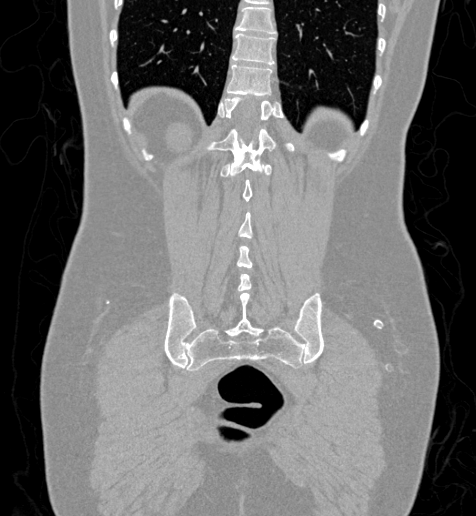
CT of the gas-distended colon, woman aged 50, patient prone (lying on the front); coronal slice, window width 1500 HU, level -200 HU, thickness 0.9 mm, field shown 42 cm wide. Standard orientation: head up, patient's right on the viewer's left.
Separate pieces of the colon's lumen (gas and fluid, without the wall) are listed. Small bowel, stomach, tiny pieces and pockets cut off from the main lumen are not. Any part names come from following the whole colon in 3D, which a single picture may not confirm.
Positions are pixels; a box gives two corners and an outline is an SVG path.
The open lumen of the colon shows in 2 places.
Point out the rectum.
Rectum near the sigmoid colon, near the midline, outline M242 366L260 371L269 379L282 399L281 406L263 424L255 428L226 419L223 415L225 410L231 408L262 407L258 401H228L222 398L219 392L220 380Z, 3.1 cm wide, gas-filled, no fluid; near the midline, x1=220 y1=427 x2=247 y2=439, 1.0 cm wide, filled with gas.